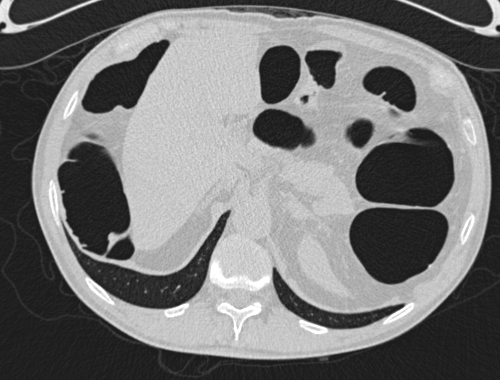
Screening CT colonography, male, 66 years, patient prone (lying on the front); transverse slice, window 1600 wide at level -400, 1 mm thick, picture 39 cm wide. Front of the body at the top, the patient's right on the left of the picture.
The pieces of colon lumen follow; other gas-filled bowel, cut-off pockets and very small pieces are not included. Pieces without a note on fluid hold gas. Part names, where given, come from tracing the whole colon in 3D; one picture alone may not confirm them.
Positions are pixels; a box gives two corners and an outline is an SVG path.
The slice lies about 16 cm above the iliac crests. Colon lumen: 6 pieces.
1. Colon, on the patient's right: x1=58 y1=143 x2=129 y2=254; 4.7 cm wide.
2. Colon, on the patient's right: outline M162 40H166L168 45L148 75L134 105L125 107L116 104L102 112L84 108L82 101L97 74L115 64L134 60L148 46Z; 3.2 cm wide.
3. Colon, on the patient's right: x1=107 y1=238 x2=133 y2=259; 1.4 cm wide.
4. Colon, on the patient's left: x1=347 y1=121 x2=371 y2=146; 1.6 cm wide.
5. Colon, on the patient's left: x1=350 y1=208 x2=447 y2=283; 5.6 cm wide.
6. Colon, on the patient's left: x1=356 y1=129 x2=453 y2=206; 4.8 cm wide.